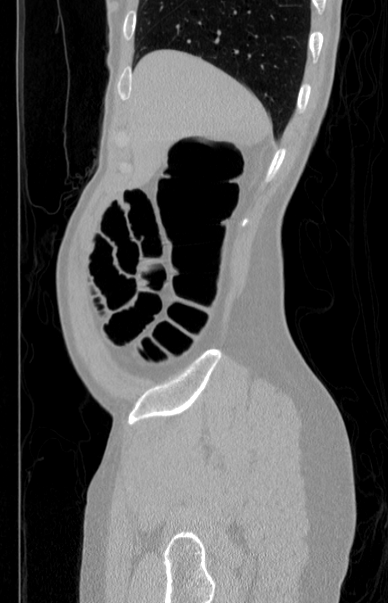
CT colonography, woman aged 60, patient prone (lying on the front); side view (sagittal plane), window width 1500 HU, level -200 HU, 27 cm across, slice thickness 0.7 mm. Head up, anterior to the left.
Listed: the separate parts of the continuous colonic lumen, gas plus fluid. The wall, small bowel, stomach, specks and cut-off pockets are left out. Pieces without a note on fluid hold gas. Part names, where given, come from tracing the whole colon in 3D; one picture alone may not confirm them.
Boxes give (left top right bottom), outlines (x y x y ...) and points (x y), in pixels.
The plane lies 9 cm right of the midline. 4 separate pieces of colon lumen.
1. Colonic loop: outline (145 338 149 339 151 343 165 355 162 359 156 361 149 356 146 359 141 354 140 350 141 352 145 351 142 344 142 341); 0.8 cm wide.
2. Colonic loop: outline (165 321 191 339 189 345 180 353 176 354 169 351 153 336 153 332 157 325); 1.6 cm wide.
3. Colonic loop: (157 140 243 304); 4.7 cm wide.
4. Colonic loop: outline (175 303 195 308 198 311 206 314 206 319 199 330 196 332 190 331 171 318 168 314 168 308); 1.6 cm wide.